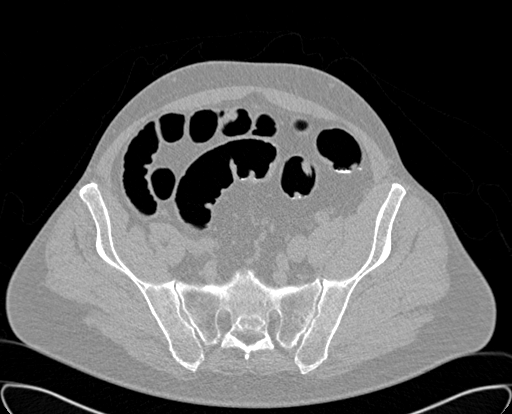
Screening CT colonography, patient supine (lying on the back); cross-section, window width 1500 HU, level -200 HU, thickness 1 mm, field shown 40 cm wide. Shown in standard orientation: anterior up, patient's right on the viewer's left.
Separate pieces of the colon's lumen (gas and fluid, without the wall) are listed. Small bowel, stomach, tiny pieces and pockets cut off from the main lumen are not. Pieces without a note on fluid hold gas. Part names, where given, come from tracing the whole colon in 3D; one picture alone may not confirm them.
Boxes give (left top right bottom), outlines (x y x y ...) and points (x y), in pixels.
The slice lies about 7 cm below the iliac crests. Colon lumen: 3 pieces.
Sigmoid colon, on the patient's right, at outline (249 139 269 143 275 149 264 175 256 177 255 171 249 169 246 176 240 176 231 157 228 167 232 181 219 190 213 203 207 201 203 204 209 210 208 221 203 227 186 221 175 199 180 180 188 168 199 157 219 146): 3.0 cm wide. Sigmoid colon, on the patient's left, at (282 157 314 196): 1.8 cm wide. Sigmoid colon, on the patient's left, at (317 129 360 168): 2.5 cm wide, gas, with bright residue at its wall.
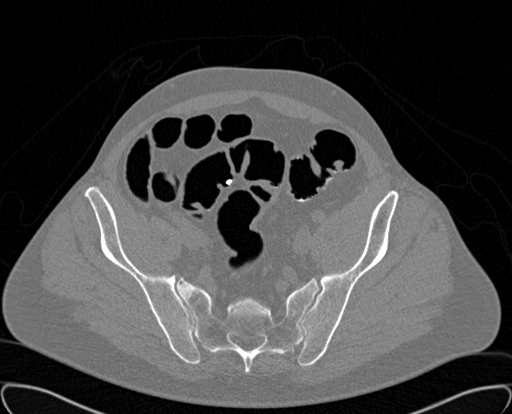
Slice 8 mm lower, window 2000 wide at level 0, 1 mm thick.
Colon lumen: 5 pieces.
Sigmoid colon, on the patient's right, at outline (217 153 224 153 229 166 231 178 224 181 227 185 220 182 215 184 219 190 210 206 205 207 196 200 189 203 194 209 184 207 185 184 188 174 198 163): 2.4 cm wide, gas, with bright residue at its wall. Sigmoid colon near the rectum, near the midline, at (218 191 261 265): 2.5 cm wide. Sigmoid colon, near the midline, at outline (246 140 268 141 272 143 272 149 275 153 280 152 282 154 283 169 280 181 276 185 266 178 248 179 245 177 251 156 247 148 244 150 239 170 236 171 230 149 234 149): 2.3 cm wide. Sigmoid colon, near the midline, at (251 186 270 200): 0.6 cm wide. Sigmoid colon, on the patient's left, at outline (324 130 335 131 347 137 354 149 354 160 349 167 343 167 345 162 339 158 335 159 331 164 334 168 329 166 324 168 329 175 324 178 321 185 314 188 316 193 297 198 292 192 290 182 291 161 303 160 304 155 308 158 312 173 320 179 322 167 311 150 317 144 316 135): 2.3 cm wide, gas-filled; some tagged residue lies along the wall.
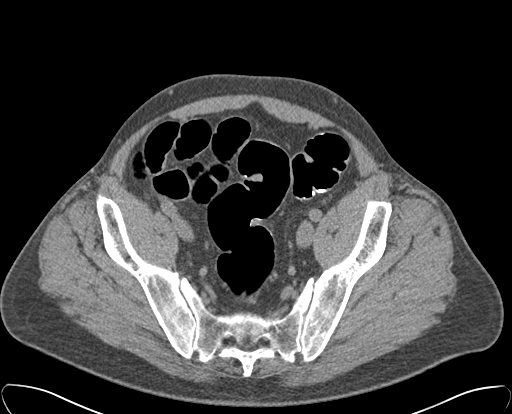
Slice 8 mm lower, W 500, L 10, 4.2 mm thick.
4 separate pieces of colon lumen.
Sigmoid colon, on the patient's right, at (195 177 215 201): 1.3 cm wide. Sigmoid colon near the rectum, near the midline, at outline (251 142 282 151 287 158 287 186 270 212 248 221 249 228 261 227 271 239 270 267 255 285 237 289 219 271 220 257 233 251 223 249 215 240 209 210 231 186 240 185 251 193 246 181 265 182 261 171 240 171 239 158): 3.2 cm wide. Sigmoid colon, on the patient's right, at (212 168 224 178): 0.7 cm wide. Sigmoid colon, on the patient's left, at outline (325 135 336 136 345 143 347 155 341 159 344 167 340 169 333 165 330 168 337 176 336 181 330 186 320 188 311 184 310 195 297 195 293 161 301 155 306 164 312 165 315 159 306 151 309 147 308 142 317 136): 2.4 cm wide, gas, with bright residue at its wall.